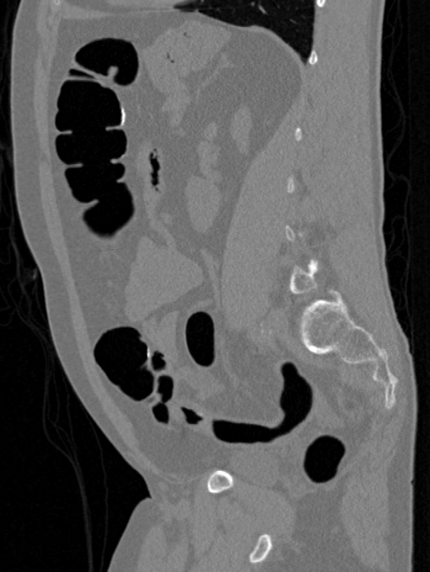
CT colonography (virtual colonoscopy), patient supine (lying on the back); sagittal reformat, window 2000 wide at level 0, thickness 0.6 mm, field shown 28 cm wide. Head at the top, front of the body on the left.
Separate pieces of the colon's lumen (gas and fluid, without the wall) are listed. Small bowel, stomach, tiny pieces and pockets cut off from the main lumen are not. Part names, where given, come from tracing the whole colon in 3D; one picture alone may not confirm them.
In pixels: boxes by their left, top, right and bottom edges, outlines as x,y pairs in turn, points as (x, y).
The plane lies 4 cm left of the midline. 7 separate pieces of colon lumen.
| Part | Place | Width | Content |
| --- | --- | --- | --- |
| colonic loop | (l=56, t=81, r=132, b=234) | 3.4 cm | gas-filled; some tagged residue lies along the wall |
| colonic loop | outline (107,38,120,39,130,43,134,49,137,67,134,77,129,83,116,82,115,76,119,68,115,64,111,64,107,68,106,74,103,74,83,66,76,59,76,54,81,48,89,43) | 1.9 cm | filled with gas |
| colonic loop | (l=94, t=327, r=152, b=400) | 3.0 cm | gas-filled, no fluid |
| colonic loop | (l=182, t=408, r=200, b=423) | 0.6 cm | gas-filled, no fluid |
| colonic loop | (l=186, t=312, r=213, b=365) | 1.7 cm | filled with gas |
| colonic loop | outline (286,364,294,367,310,390,310,405,301,421,269,440,229,442,217,437,214,422,220,420,235,424,259,425,268,429,276,429,282,424,286,416,281,406,285,386,282,369) | 1.9 cm | filled with gas |
| rectum | (l=305, t=436, r=343, b=481) | 2.1 cm | gas-filled, no fluid |